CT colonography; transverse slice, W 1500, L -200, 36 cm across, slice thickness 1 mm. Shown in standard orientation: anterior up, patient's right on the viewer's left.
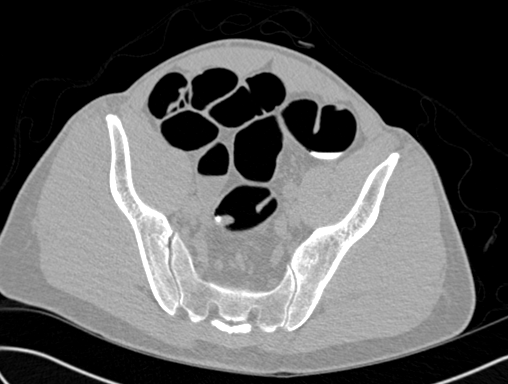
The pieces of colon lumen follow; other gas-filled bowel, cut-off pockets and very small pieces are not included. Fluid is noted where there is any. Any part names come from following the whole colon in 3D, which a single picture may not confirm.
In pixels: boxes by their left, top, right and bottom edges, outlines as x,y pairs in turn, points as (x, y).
Patient supine: fluid settles along the posterior wall.
Height: about 9 cm below the top of the iliac crests. 3 separate pieces of colon lumen.
1. Sigmoid colon, near the midline: outline (242,186,268,190,269,194,254,206,257,214,273,199,276,204,273,211,255,225,241,229,231,229,229,226,235,222,235,218,228,213,215,214,216,209,229,193); 2.1 cm wide.
2. Sigmoid colon, near the midline: (l=234, t=116, r=281, b=180); 3.0 cm wide.
3. Sigmoid colon, on the patient's left: (l=282, t=100, r=355, b=158); 2.5 cm wide; 5% of it is fluid, contrast-tagged, about 720 HU, up to 6 mm deep, fluid at (l=310, t=150, r=342, b=158).
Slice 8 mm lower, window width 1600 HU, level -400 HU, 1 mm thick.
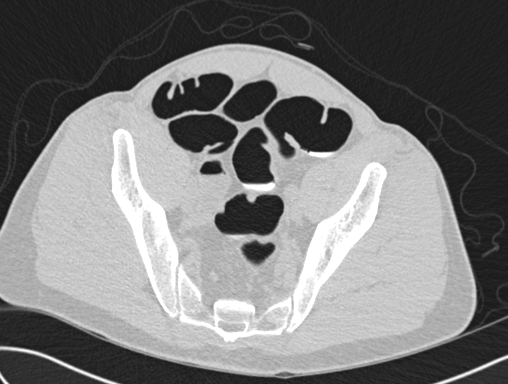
4 separate pieces of colon lumen.
1. Sigmoid colon, near the midline: (l=215, t=194, r=282, b=234); 2.3 cm wide.
2. Sigmoid colon, near the midline: (l=233, t=128, r=273, b=190); 2.5 cm wide; about 10% fluid, tagged (510 HU), up to 7 mm deep, fluid at (l=243, t=181, r=273, b=190).
3. Sigmoid colon, near the midline: (l=243, t=242, r=273, b=261); 1.2 cm wide.
4. Sigmoid colon, on the patient's left: (l=265, t=97, r=351, b=156); 2.8 cm wide; 5% of it is fluid, tagged bright, near 620 HU, up to 5 mm deep, fluid at (l=307, t=150, r=333, b=156).
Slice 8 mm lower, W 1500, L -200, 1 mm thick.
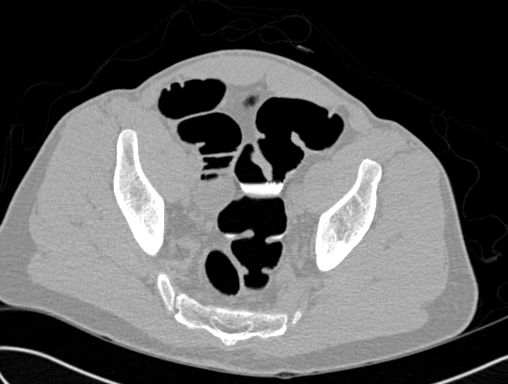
Colon lumen: 3 pieces.
1. Rectosigmoid region, near the midline: (l=206, t=251, r=238, b=294); 1.9 cm wide.
2. Sigmoid colon near the rectum, near the midline: outline (244,197,252,200,280,199,286,219,282,232,264,238,266,245,279,242,281,249,275,265,260,269,267,280,259,287,245,284,244,276,249,274,249,269,233,253,231,246,233,241,250,239,255,232,250,227,239,232,222,231,218,224,219,214,233,201); 2.5 cm wide; gas-filled; some tagged residue lies along the wall.
3. Sigmoid colon, on the patient's left: outline (271,98,310,102,325,109,328,119,337,115,342,128,335,140,321,149,307,146,292,130,290,141,303,155,295,167,284,173,279,192,247,193,235,172,246,145,252,147,249,159,260,169,265,182,276,182,273,166,258,142,266,135,256,124,259,109); 2.8 cm wide; about 10% fluid, tagged bright, near 590 HU, up to 10 mm deep, fluid at (l=240, t=181, r=282, b=194).